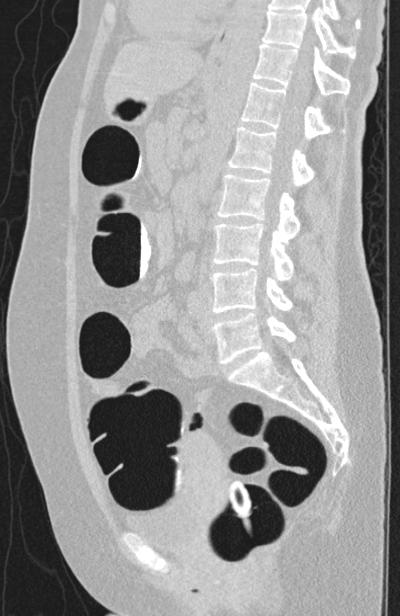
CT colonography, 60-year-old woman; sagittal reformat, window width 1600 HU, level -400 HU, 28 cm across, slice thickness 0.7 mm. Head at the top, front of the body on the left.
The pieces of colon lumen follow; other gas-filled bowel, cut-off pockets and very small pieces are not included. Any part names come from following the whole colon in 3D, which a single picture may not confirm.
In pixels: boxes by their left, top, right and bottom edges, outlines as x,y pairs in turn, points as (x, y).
The fluid lies against the posterior wall of the bowel, so the patient is supine (face up).
The plane lies in the midline. 10 separate pieces of colon lumen.
Colonic loop at (l=80, t=312, r=133, b=377): 3.5 cm wide, no fluid. Colonic loop at (l=82, t=126, r=141, b=185): 3.9 cm wide, a little fluid, tagged bright, near 620 HU, fluid at (l=132, t=161, r=141, b=177). Colonic loop at (l=88, t=390, r=180, b=509): 4.5 cm wide, gas-filled; some tagged residue lies along the wall. Colonic loop at (l=92, t=213, r=149, b=286): 3.8 cm wide, 10% of it is fluid, tagged (1040 HU), up to 8 mm deep, fluid at (l=139, t=223, r=149, b=279). Colonic loop at (l=103, t=196, r=120, b=210): 0.8 cm wide, filled with gas. Colonic loop at (l=126, t=382, r=145, b=391): 0.5 cm wide, gas-filled, no fluid. Rectum at outline (246,484,259,486,267,492,281,512,283,525,279,535,272,541,253,546,240,559,227,560,215,550,211,528,230,505,234,512,232,515,239,518,245,531,252,535,252,500): 2.5 cm wide, gas, with bright residue at its wall. Colonic loop at (l=230, t=447, r=264, b=473): 1.7 cm wide, gas only. Colonic loop at (l=231, t=403, r=262, b=435): 2.1 cm wide, gas-filled, no fluid. Colonic loop at outline (275,417,296,421,316,437,324,450,322,474,308,495,293,506,286,505,275,495,270,487,270,476,277,471,298,475,306,475,309,471,305,466,278,461,270,451,264,434,270,420): 2.9 cm wide, no fluid.